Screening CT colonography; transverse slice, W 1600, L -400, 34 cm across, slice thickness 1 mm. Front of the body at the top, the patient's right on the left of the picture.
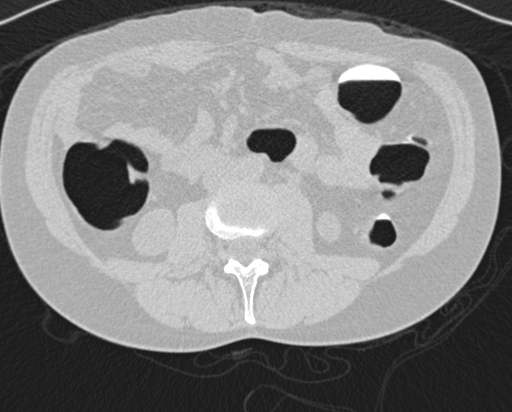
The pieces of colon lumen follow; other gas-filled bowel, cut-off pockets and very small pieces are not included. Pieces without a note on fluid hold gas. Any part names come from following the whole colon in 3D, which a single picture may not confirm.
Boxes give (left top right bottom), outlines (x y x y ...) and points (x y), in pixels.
The fluid lies against the front wall of the bowel, so the patient is prone (lying on the front).
The slice lies about 4 cm above the iliac crests. The open lumen of the colon shows in 4 places.
1. Ascending colon, on the patient's right: (63 140 147 229); 4.1 cm wide.
2. Transverse colon, on the patient's left: (339 65 400 122); 3.5 cm wide; about 30% fluid, tagged (860 HU), up to 13 mm deep, fluid at (339 65 398 84).
3. Transverse colon, on the patient's left: (370 145 428 183); 2.4 cm wide.
4. Descending colon, on the patient's left: (370 220 395 246); 1.4 cm wide; gas-filled; some tagged residue lies along the wall.